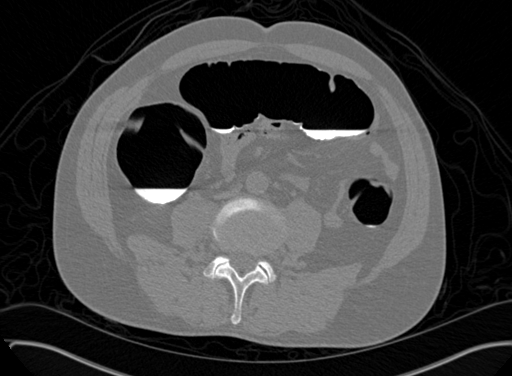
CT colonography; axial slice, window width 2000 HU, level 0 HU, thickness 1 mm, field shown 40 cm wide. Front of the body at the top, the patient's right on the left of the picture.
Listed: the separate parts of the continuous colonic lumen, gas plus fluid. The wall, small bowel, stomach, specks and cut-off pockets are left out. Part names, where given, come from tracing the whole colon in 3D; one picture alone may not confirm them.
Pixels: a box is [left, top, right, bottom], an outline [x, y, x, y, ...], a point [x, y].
The fluid lies against the back wall of the bowel, so the patient is supine (face up).
Height: about 2 cm above the top of the iliac crests. 3 separate pieces of colon lumen.
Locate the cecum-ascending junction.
On the patient's right, [117, 103, 205, 203], 5.3 cm wide, fluid fills about 10%, tagged (1240 HU), up to 13 mm deep, fluid at [135, 187, 185, 203].
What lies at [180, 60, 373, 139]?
Transverse colon, 4.7 cm wide, about 5% fluid, tagged (1320 HU), up to 10 mm deep, fluid at [213, 125, 239, 133] and [301, 127, 365, 139].
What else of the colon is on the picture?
Descending colon, on the patient's left, [349, 179, 391, 223], 2.5 cm wide, no fluid.